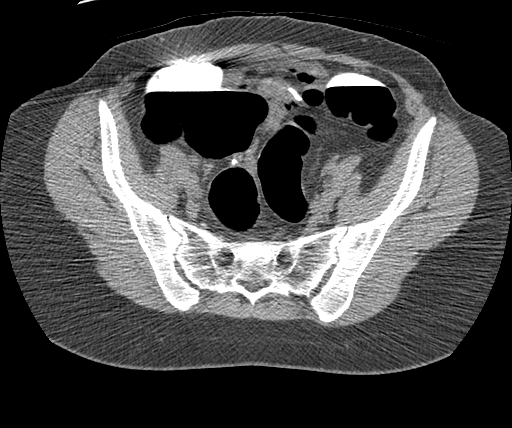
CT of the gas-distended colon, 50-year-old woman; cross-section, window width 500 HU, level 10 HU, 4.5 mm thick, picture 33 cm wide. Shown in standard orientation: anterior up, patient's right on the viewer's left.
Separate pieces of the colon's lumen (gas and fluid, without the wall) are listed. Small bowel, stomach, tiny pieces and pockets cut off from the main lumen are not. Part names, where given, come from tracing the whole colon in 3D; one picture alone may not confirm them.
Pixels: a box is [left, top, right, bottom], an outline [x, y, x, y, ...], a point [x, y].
Position: prone (face down), as the fluid layers on the anterior side.
The slice lies about 6 cm below the iliac crests. The open lumen of the colon shows in 4 places.
1. Stretch from the ascending colon to the cecum, on the patient's right: [143, 64, 266, 157]; 4.3 cm wide; about 25% fluid, tagged bright, near 1290 HU, up to 20 mm deep, fluid at [147, 64, 232, 94].
2. Upper rectum or lowest sigmoid colon, near the midline: [210, 169, 257, 226]; 2.8 cm wide; filled with gas.
3. Sigmoid colon, near the midline: [259, 127, 307, 220]; 2.6 cm wide; gas-filled, no fluid.
4. Sigmoid colon near the descending colon, on the patient's left: outline [345, 74, 364, 76, 384, 85, 394, 106, 388, 117, 393, 123, 392, 129, 385, 136, 377, 138, 372, 135, 371, 131, 378, 125, 371, 119, 361, 124, 355, 120, 351, 109, 343, 115, 331, 108, 327, 98, 327, 85, 333, 78]; 2.6 cm wide; about 20% fluid, tagged bright, near 700 HU, up to 10 mm deep, fluid at [327, 74, 384, 89].
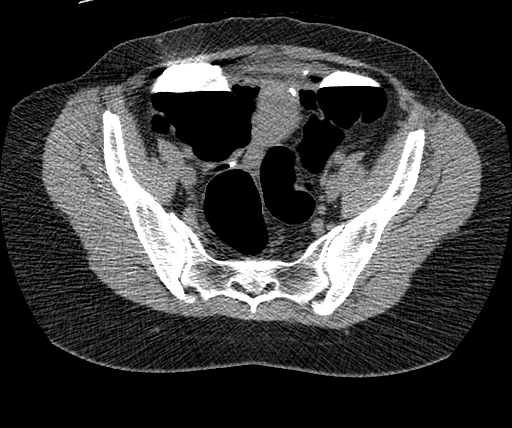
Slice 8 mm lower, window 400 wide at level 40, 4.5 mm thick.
The open lumen of the colon shows in 5 places.
1. Cecum, on the patient's right: [154, 63, 249, 159]; 4.2 cm wide; about 30% fluid, tagged (630 HU), up to 21 mm deep, fluid at [154, 63, 229, 94].
2. Upper rectum or lowest sigmoid colon, near the midline: [206, 171, 264, 249]; 3.5 cm wide; gas only.
3. Sigmoid colon, near the midline: outline [274, 148, 283, 148, 290, 153, 289, 167, 293, 177, 288, 184, 291, 191, 305, 193, 313, 202, 312, 210, 304, 220, 286, 221, 273, 214, 266, 204, 261, 173, 268, 154]; 1.9 cm wide; no fluid.
4. Sigmoid colon, on the patient's left: outline [311, 121, 314, 121, 319, 126, 328, 125, 334, 127, 341, 133, 341, 138, 324, 157, 320, 166, 314, 169, 310, 168, 306, 163, 306, 128]; 1.8 cm wide; filled with gas.
5. Sigmoid colon, on the patient's left: [319, 72, 383, 126]; 2.9 cm wide; about 25% fluid, contrast-tagged, about 730 HU, up to 11 mm deep, fluid at [320, 72, 378, 88].
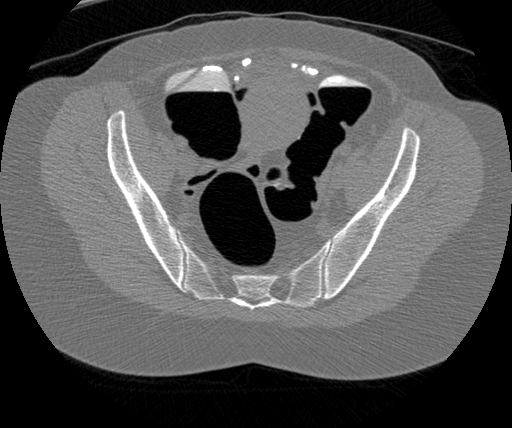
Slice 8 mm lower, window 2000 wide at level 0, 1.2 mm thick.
The open lumen of the colon shows in 3 places.
1. Cecum, on the patient's right: [166, 65, 240, 159]; 4.3 cm wide; 30% of it is fluid, tagged bright, near 480 HU, up to 20 mm deep, fluid at [166, 65, 231, 95].
2. Upper rectum or lowest sigmoid colon, near the midline: [200, 173, 274, 265]; 3.9 cm wide; filled with gas.
3. Sigmoid colon, on the patient's left: outline [337, 75, 365, 84, 370, 92, 369, 101, 352, 124, 343, 119, 338, 122, 344, 137, 332, 149, 320, 174, 311, 177, 316, 194, 316, 199, 309, 201, 311, 212, 297, 220, 280, 219, 271, 212, 264, 190, 296, 187, 289, 178, 288, 167, 292, 162, 286, 152, 301, 139, 314, 111, 321, 116, 326, 113, 319, 84]; 2.7 cm wide; about 10% fluid, tagged bright, near 780 HU, up to 10 mm deep, fluid at [319, 75, 367, 89].